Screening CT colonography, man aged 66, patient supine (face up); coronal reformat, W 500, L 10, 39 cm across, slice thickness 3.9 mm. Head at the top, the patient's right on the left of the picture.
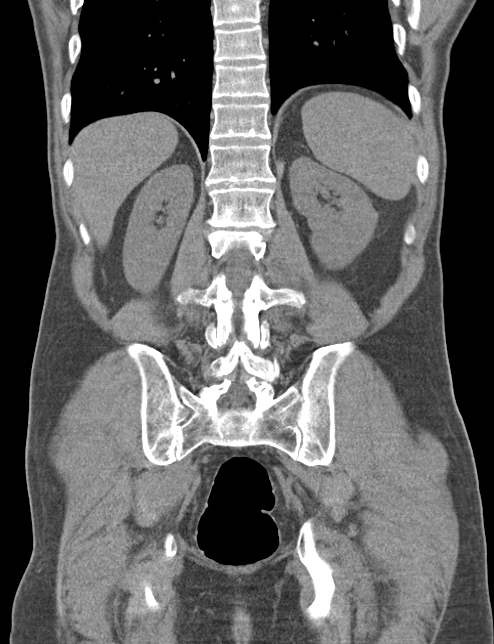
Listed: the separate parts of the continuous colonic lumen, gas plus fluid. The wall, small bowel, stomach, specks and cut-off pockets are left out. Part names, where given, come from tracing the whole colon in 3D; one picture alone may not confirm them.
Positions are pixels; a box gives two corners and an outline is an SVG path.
One piece of colon lumen.
1. Colonic loop, near the midline: x1=198 y1=459 x2=277 y2=563; 5.0 cm wide; gas-filled, no fluid.